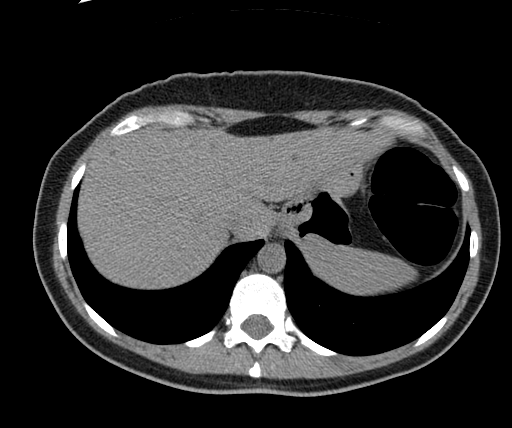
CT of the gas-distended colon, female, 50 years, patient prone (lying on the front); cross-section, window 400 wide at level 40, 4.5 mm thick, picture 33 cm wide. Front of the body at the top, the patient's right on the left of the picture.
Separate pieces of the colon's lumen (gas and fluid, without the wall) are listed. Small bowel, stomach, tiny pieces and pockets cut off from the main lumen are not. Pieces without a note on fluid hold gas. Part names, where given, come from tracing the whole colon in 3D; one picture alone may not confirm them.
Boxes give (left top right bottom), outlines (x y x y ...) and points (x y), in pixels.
The slice lies about 16 cm above the top of the iliac crests. Colon lumen: one piece.
1. Left colic (splenic) flexure, on the patient's left: (370 149 456 263); 3.5 cm wide.